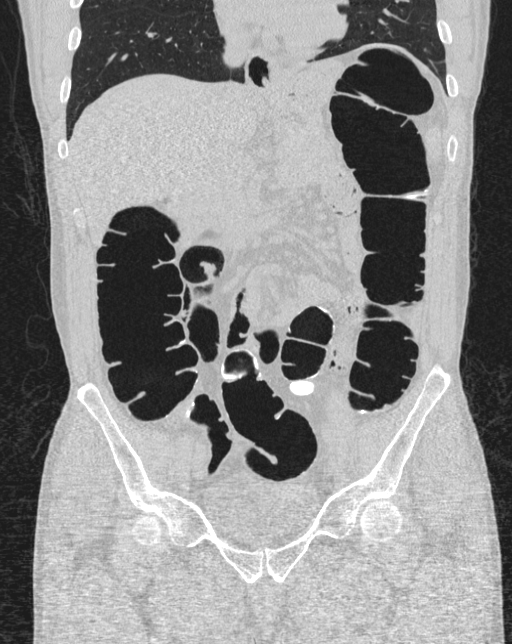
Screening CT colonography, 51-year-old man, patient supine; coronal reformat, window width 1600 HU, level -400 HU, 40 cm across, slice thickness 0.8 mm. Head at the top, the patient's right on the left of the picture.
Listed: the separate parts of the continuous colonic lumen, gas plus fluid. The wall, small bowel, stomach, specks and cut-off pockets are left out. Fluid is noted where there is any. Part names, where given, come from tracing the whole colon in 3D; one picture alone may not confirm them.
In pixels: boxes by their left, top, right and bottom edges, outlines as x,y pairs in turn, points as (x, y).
Colon lumen: 10 pieces.
1. Ascending colon near the cecum, on the patient's right: (l=97, t=207, r=197, b=420); 5.3 cm wide.
2. Sigmoid colon, near the midline: outline (232,351,250,352,258,361,261,375,255,380,264,381,272,391,271,396,282,402,273,415,275,420,288,410,305,419,311,429,315,455,295,476,273,479,249,465,247,455,251,449,272,465,278,459,241,434,230,419,222,385,241,379,224,378,221,368); 3.7 cm wide; under 5% fluid, tagged (210 HU), fluid at (l=251, t=359, r=260, b=374).
3. Sigmoid colon, on the patient's left: (l=281, t=340, r=324, b=379); 2.1 cm wide.
4. Sigmoid colon, on the patient's left: (l=287, t=307, r=332, b=344); 2.6 cm wide; a little fluid, tagged (410 HU), fluid at (l=318, t=308, r=329, b=316).
5. Sigmoid colon, on the patient's left: (l=290, t=381, r=312, b=394); 1.1 cm wide; filled with fluid, contrast-tagged, about 1130 HU.
6. Descending colon near the splenic flexure, on the patient's left: (l=330, t=95, r=429, b=194); 5.4 cm wide.
7. Splenic flexure, on the patient's left: outline (372,49,386,49,413,63,432,93,432,102,426,111,407,114,377,102,360,90,355,89,355,94,336,89,337,82,348,68,369,65,359,56); 4.1 cm wide.
8. Junction of the sigmoid and descending colon, on the patient's left: (l=349, t=320, r=417, b=410); 3.2 cm wide.
9. Descending colon, on the patient's left: (l=361, t=198, r=424, b=304); 4.5 cm wide.
10. Junction of the sigmoid and descending colon, on the patient's left: (l=366, t=305, r=387, b=316); 0.9 cm wide.